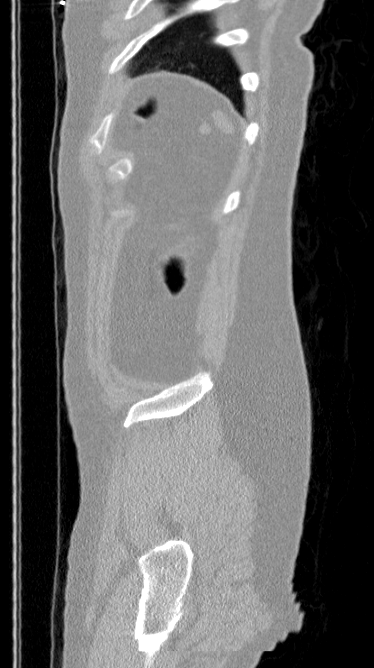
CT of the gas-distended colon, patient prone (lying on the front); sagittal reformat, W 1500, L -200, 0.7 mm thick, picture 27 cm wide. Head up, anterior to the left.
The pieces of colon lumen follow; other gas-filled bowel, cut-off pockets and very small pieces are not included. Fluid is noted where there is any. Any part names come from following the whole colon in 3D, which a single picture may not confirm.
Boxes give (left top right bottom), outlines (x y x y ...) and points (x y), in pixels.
The plane lies 12 cm left of the midline. The open lumen of the colon shows in one place.
1. Descending colon: (166 263 183 291); 1.1 cm wide.